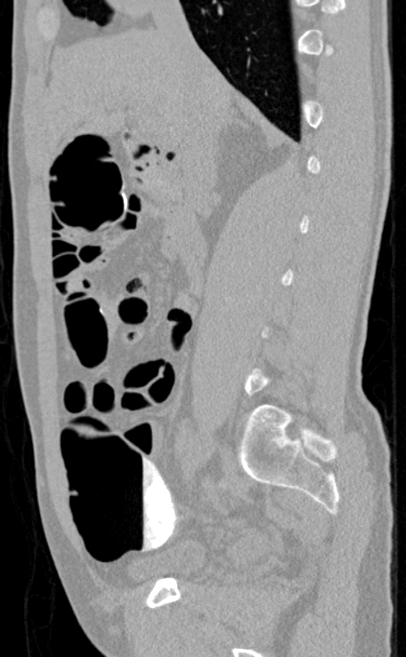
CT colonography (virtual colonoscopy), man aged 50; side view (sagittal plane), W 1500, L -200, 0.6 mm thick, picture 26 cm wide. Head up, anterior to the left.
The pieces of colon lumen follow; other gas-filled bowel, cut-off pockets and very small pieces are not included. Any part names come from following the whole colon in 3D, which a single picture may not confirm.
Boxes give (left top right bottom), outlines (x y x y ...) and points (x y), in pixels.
Position: supine (lying on the back), as the fluid layers on the back side.
The plane lies 4 cm right of the midline. 4 separate pieces of colon lumen.
| Part | Place | Width | Content |
| --- | --- | --- | --- |
| hepatic flexure | (50 135 126 230) | 3.9 cm | a little fluid, tagged (460 HU), up to 5 mm deep, fluid at (119 186 126 205) |
| cecum | (61 430 177 561) | 5.9 cm | fluid fills about 20%, contrast-tagged, about 900 HU, up to 24 mm deep, fluid at (141 456 177 549) |
| transverse colon | (65 299 107 366) | 2.4 cm | gas only |
| cecum | (74 417 106 430) | 0.4 cm | no fluid |